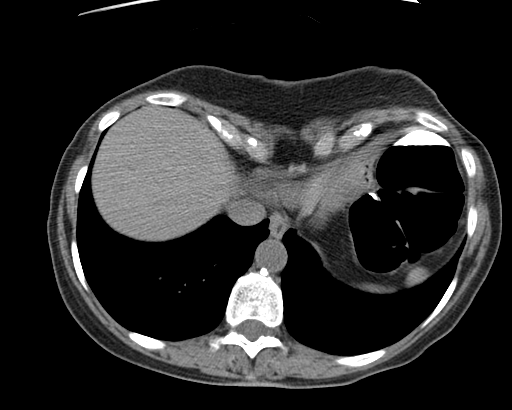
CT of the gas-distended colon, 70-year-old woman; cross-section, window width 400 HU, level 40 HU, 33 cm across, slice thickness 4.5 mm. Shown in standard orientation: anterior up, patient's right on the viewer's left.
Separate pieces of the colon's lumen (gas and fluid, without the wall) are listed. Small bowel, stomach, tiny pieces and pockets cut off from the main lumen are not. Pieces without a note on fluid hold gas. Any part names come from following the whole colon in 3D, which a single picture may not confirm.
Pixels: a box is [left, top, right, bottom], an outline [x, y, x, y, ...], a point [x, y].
The fluid lies against the front wall of the bowel, so the patient is prone (face down).
Height: about 17 cm above the iliac crests. 2 separate pieces of colon lumen.
Colonic loop, on the patient's left, at [350, 191, 463, 270]: 3.2 cm wide, gas, with bright residue at its wall. Colonic loop, on the patient's left, at [377, 131, 462, 190]: 3.4 cm wide, fluid fills about 20%, contrast-tagged, about 1350 HU, up to 11 mm deep, fluid at [392, 131, 448, 147].
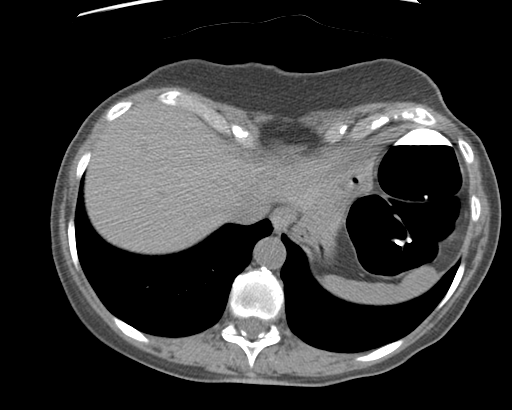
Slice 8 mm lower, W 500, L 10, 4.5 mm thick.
2 separate pieces of colon lumen.
Colonic loop, on the patient's left, at outline [371, 196, 379, 197, 391, 208, 395, 207, 393, 202, 424, 206, 455, 199, 457, 214, 451, 230, 434, 238, 411, 232, 402, 217, 392, 210, 392, 218, 405, 235, 389, 236, 388, 240, 400, 254, 413, 241, 435, 246, 435, 253, 418, 265, 395, 273, 378, 273, 368, 270, 360, 261, 347, 226, 352, 206]: 2.9 cm wide, gas-filled; some tagged residue lies along the wall. Colonic loop, on the patient's left, at [379, 129, 460, 198]: 3.8 cm wide, about 20% fluid, tagged (1070 HU), up to 12 mm deep, fluid at [393, 129, 451, 147].
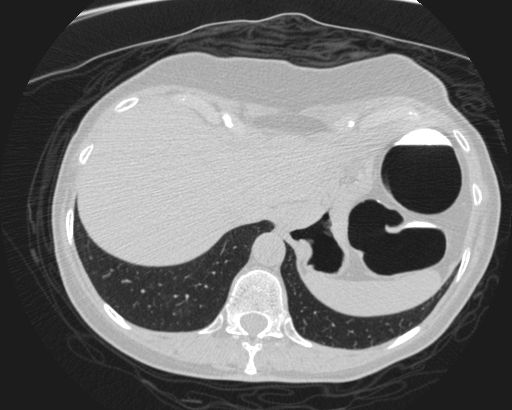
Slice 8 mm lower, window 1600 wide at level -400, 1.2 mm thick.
Colon lumen: 2 pieces.
Colonic loop, on the patient's left, at [348, 200, 444, 274]: 2.9 cm wide, fluid fills about 5%, contrast-tagged, about 740 HU, up to 5 mm deep, fluid at [405, 222, 436, 229]. Colonic loop, on the patient's left, at [382, 129, 460, 213]: 4.6 cm wide, 15% of it is fluid, contrast-tagged, about 1440 HU, up to 12 mm deep, fluid at [394, 129, 450, 147].